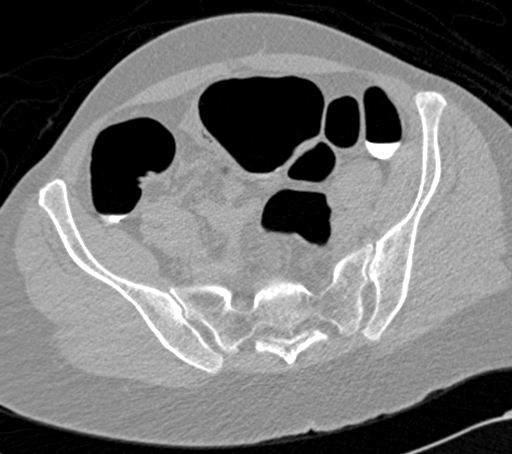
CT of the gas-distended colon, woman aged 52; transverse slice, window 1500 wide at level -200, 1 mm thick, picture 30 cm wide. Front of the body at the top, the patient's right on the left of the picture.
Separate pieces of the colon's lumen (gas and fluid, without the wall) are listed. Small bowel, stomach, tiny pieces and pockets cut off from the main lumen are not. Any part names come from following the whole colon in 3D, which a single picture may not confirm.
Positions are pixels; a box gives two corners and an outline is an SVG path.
The fluid lies against the posterior wall of the bowel, so the patient is supine (lying on the back).
Height: about 6 cm below the top of the iliac crests. 6 separate pieces of colon lumen.
| Part | Side | Place | Width | Content |
| --- | --- | --- | --- | --- |
| colon | on the patient's right | x1=91 y1=118 x2=174 y2=221 | 3.3 cm | a little fluid, tagged bright, near 600 HU, up to 5 mm deep, fluid at x1=102 y1=213 x2=126 y2=221 |
| colon | across the midline | x1=199 y1=77 x2=323 y2=177 | 5.0 cm | a little fluid, up to 4 mm deep, fluid at x1=252 y1=172 x2=264 y2=177 |
| colon | near the midline | x1=262 y1=190 x2=330 y2=243 | 2.5 cm | filled with gas |
| colon | on the patient's left | outline M319 143L325 144L333 154L334 163L330 171L322 179L317 181L291 177L288 174L290 168L300 157L312 150Z | 1.8 cm | filled with gas |
| colon | on the patient's left | x1=325 y1=96 x2=358 y2=146 | 2.0 cm | filled with gas |
| colon | on the patient's left | x1=364 y1=87 x2=400 y2=158 | 2.0 cm | about 25% fluid, tagged bright, near 1060 HU, up to 12 mm deep, fluid at x1=366 y1=139 x2=400 y2=158 |
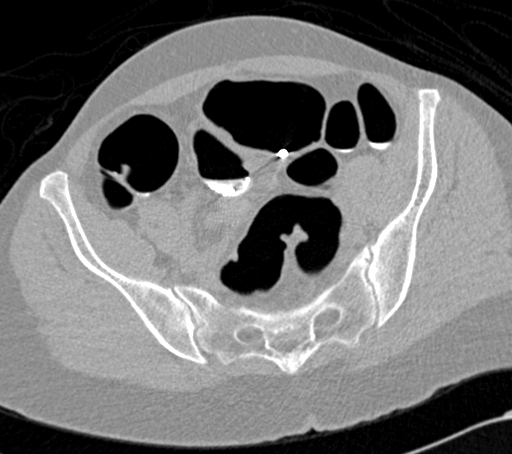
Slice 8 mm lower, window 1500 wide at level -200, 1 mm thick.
8 separate pieces of colon lumen.
| Part | Side | Place | Width | Content |
| --- | --- | --- | --- | --- |
| colon | on the patient's right | x1=98 y1=115 x2=177 y2=196 | 3.2 cm | a little fluid, tagged bright, near 290 HU, up to 4 mm deep, fluid at x1=137 y1=191 x2=151 y2=196 |
| colon | on the patient's right | outline M102 171L110 177L108 178L109 179L119 184L131 195V199L128 204L123 206H113L110 204L109 200L105 196L103 188L105 180L109 177Z | 1.2 cm | filled with gas |
| colon | near the midline | outline M201 130L212 136L240 160L241 167L250 178L249 186L244 192L226 196L210 188L204 181L194 147L195 136Z | 2.4 cm | 30% of it is fluid, tagged (880 HU), up to 13 mm deep, fluid at x1=203 y1=175 x2=250 y2=196 |
| colon | across the midline | x1=203 y1=81 x2=324 y2=157 | 4.1 cm | under 5% fluid, tagged bright, near 3070 HU, up to 6 mm deep, fluid at x1=274 y1=148 x2=291 y2=157 |
| colon | near the midline | outline M285 195L328 199L337 208L340 224L332 257L319 269L305 270L299 264L296 249L308 241L309 235L295 222L289 233L278 236L285 247L279 275L272 285L250 292L229 287L221 278L222 270L229 262L238 261L239 245L260 210Z | 2.5 cm | no fluid |
| colon | on the patient's left | x1=287 y1=149 x2=336 y2=184 | 1.9 cm | no fluid |
| colon | on the patient's left | x1=325 y1=101 x2=358 y2=152 | 1.9 cm | about 5% fluid, tagged bright, near 380 HU, up to 3 mm deep, fluid at x1=337 y1=148 x2=351 y2=152 |
| colon | on the patient's left | x1=358 y1=84 x2=394 y2=148 | 1.7 cm | 10% of it is fluid, tagged bright, near 800 HU, up to 5 mm deep, fluid at x1=369 y1=140 x2=390 y2=148 |
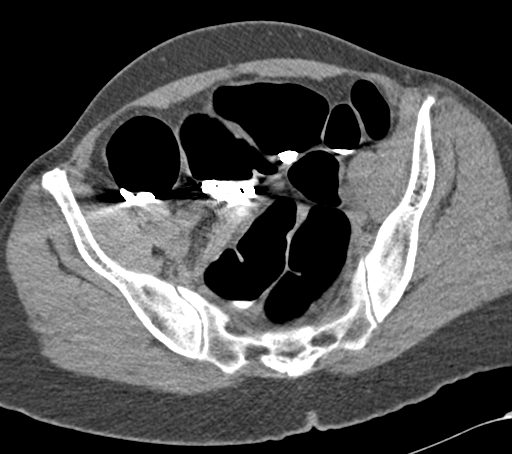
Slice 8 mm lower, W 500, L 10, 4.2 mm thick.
Colon lumen: 8 pieces.
| Part | Side | Place | Width | Content |
| --- | --- | --- | --- | --- |
| colon | on the patient's right | x1=107 y1=118 x2=178 y2=203 | 4.0 cm | fluid fills about 10%, contrast-tagged, about 2850 HU, up to 11 mm deep, fluid at x1=120 y1=185 x2=166 y2=203 |
| colon | near the midline | outline M197 116L216 122L235 141L245 143L261 160L275 168L266 173L250 167L249 178L258 191L254 189V195L245 202L231 204L215 198L204 190L203 179L194 175L182 130L189 119Z | 3.1 cm | 25% of it is fluid, tagged bright, near 2620 HU, up to 18 mm deep, fluid at x1=203 y1=174 x2=257 y2=204 |
| colon | near the midline | outline M284 199L293 203L294 219L283 235L282 268L250 304L236 305L212 288L206 280L207 271L226 251H231L237 262L244 265L246 259L238 248L240 241L255 222Z | 2.5 cm | fluid fills about 5%, tagged (410 HU), up to 6 mm deep, fluid at x1=229 y1=297 x2=254 y2=306 |
| colon | near the midline | outline M258 84L298 86L326 103L317 139L298 151L290 162L266 151L236 117L223 114L217 106L218 91Z | 4.1 cm | under 5% fluid, tagged bright, near 2460 HU, up to 8 mm deep, fluid at x1=277 y1=149 x2=297 y2=162 |
| colon | - | outline M314 209L339 212L347 220L343 260L327 284L311 296L302 309L281 317L273 316L268 303L279 283L289 273L299 279L304 276L299 268L290 266L291 246Z | 3.1 cm | filled with gas |
| colon | on the patient's left | x1=289 y1=152 x2=338 y2=204 | 2.3 cm | no fluid |
| colon | on the patient's left | x1=326 y1=106 x2=358 y2=153 | 1.9 cm | fluid fills about 10%, tagged bright, near 980 HU, up to 4 mm deep, fluid at x1=333 y1=148 x2=352 y2=153 |
| colon | on the patient's left | outline M361 81L370 84L374 88L387 109V126L383 133L377 137L369 133L362 114L353 101V89Z | 1.5 cm | no fluid |